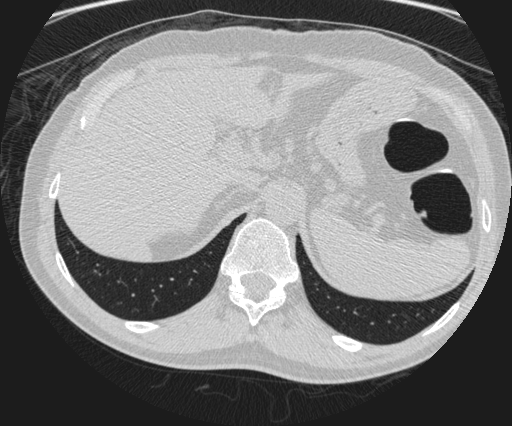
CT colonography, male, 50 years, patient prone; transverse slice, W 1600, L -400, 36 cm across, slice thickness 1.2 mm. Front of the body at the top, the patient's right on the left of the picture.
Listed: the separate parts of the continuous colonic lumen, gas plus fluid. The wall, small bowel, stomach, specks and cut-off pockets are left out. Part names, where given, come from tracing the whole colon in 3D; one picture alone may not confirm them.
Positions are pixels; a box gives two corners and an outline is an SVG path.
Height: about 16 cm above the top of the iliac crests. 2 separate pieces of colon lumen.
Colonic loop, on the patient's left, at x1=385 y1=119 x2=447 y2=171: 3.2 cm wide, no fluid. Colonic loop, on the patient's left, at x1=411 y1=174 x2=471 y2=233: 3.1 cm wide, no fluid.